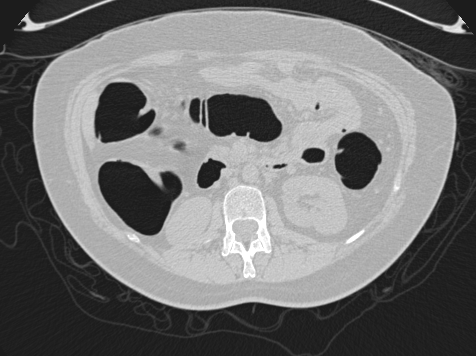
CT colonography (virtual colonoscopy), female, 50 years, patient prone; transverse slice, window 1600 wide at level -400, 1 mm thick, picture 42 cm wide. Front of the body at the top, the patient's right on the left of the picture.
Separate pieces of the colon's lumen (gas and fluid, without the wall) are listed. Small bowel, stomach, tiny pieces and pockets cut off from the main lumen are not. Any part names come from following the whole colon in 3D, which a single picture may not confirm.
In pixels: boxes by their left, top, right and bottom edges, outlines as x,y pairs in turn, points as (x, y).
Height: about 9 cm above the top of the iliac crests. Colon lumen: 5 pieces.
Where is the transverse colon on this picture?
On the patient's right, (l=95, t=77, r=154, b=142), 3.7 cm wide, a little fluid, untagged (70 HU), up to 5 mm deep, fluid at (l=112, t=77, r=128, b=82); on the patient's right, (l=190, t=99, r=199, b=121), 0.8 cm wide, gas only; near the midline, (l=208, t=94, r=280, b=141), 3.3 cm wide, gas only.
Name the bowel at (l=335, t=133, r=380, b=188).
Descending colon, 3.3 cm wide, gas only.
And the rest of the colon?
Ascending colon near the hepatic flexure, on the patient's right, outline (117,161,139,167,161,190,164,188,162,173,169,172,178,178,180,192,170,202,157,232,145,234,136,230,105,199,99,184,99,171,105,163), 4.2 cm wide, filled with gas.